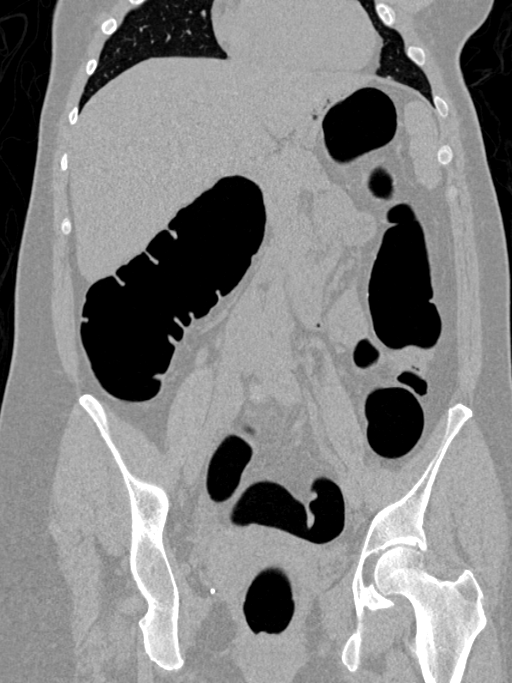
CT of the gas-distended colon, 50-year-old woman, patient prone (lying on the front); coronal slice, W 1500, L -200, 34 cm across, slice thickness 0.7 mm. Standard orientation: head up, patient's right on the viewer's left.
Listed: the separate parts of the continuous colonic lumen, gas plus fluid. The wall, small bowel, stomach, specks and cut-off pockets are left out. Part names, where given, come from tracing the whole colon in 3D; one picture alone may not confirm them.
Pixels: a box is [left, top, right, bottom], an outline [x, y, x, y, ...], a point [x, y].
8 separate pieces of colon lumen.
1. Right colic (hepatic) flexure running into the ascending colon, on the patient's right: outline [233, 176, 257, 186, 264, 208, 261, 241, 250, 256, 249, 265, 228, 293, 214, 291, 217, 300, 201, 317, 196, 318, 189, 311, 189, 323, 184, 325, 173, 316, 182, 335, 179, 339, 170, 333, 166, 336, 173, 351, 164, 372, 151, 376, 159, 381, 152, 397, 130, 400, 114, 396, 97, 378, 83, 343, 81, 326, 89, 320, 83, 315, 87, 292, 107, 277, 124, 286, 126, 283, 116, 272, 142, 253, 158, 265, 159, 260, 146, 249, 153, 238, 166, 230, 176, 240, 177, 231, 169, 228, 169, 223, 177, 213, 221, 179]; 5.5 cm wide; filled with gas.
2. Sigmoid colon, near the midline: outline [230, 436, 238, 437, 246, 443, 250, 448, 250, 456, 230, 495, 225, 499, 215, 500, 208, 489, 209, 467, 218, 448]; 2.1 cm wide; no fluid.
3. Sigmoid colon near the rectum, on the patient's left: outline [319, 479, 335, 484, 343, 502, 342, 529, 328, 541, 313, 542, 275, 525, 257, 521, 241, 524, 233, 520, 237, 504, 250, 486, 271, 483, 279, 485, 301, 504, 305, 525, 310, 530, 315, 521, 310, 503, 318, 497, 313, 485]; 2.8 cm wide; filled with gas.
4. Rectum, near the midline: [244, 570, 293, 633]; 3.1 cm wide; gas-filled, no fluid.
5. Left colic (splenic) flexure, on the patient's left: [323, 87, 395, 161]; 3.9 cm wide; no fluid.
6. Sigmoid-descending junction, on the patient's left: [366, 388, 422, 457]; 3.6 cm wide; filled with gas.
7. Transverse colon, on the patient's left: [369, 205, 440, 348]; 4.0 cm wide; gas only.
8. Transverse colon near the left colic (splenic) flexure, on the patient's left: [370, 171, 391, 197]; 1.3 cm wide; gas only.